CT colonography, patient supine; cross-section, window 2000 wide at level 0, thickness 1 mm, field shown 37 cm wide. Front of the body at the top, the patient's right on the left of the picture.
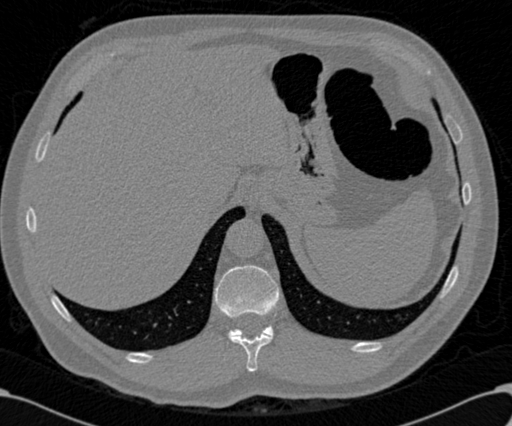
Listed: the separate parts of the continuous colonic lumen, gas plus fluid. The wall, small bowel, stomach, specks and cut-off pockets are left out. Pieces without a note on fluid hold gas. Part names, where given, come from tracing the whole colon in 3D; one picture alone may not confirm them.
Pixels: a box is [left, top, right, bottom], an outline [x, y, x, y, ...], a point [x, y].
Level: about 16 cm above the iliac crests. The open lumen of the colon shows in one place.
1. Left colic (splenic) flexure running into the transverse colon, on the patient's left: outline [344, 69, 371, 77, 369, 86, 389, 118, 390, 130, 395, 131, 396, 123, 403, 119, 425, 128, 431, 152, 419, 173, 410, 173, 403, 179, 377, 177, 355, 166, 344, 155, 335, 139, 333, 116, 327, 111, 325, 98, 327, 83]; 4.0 cm wide.